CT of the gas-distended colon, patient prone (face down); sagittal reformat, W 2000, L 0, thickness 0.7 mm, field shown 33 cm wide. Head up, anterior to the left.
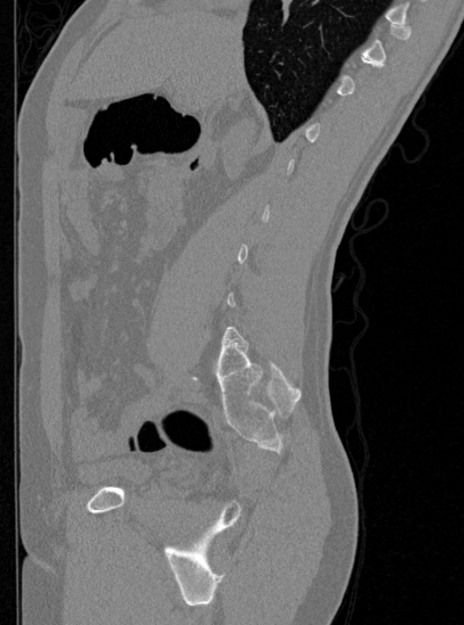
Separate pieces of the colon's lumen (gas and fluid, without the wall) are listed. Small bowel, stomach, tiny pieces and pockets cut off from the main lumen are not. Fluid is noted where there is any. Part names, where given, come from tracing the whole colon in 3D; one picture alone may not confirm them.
Boxes give (left top right bottom), outlines (x y x y ...) and points (x y), in pixels.
The plane lies 3 cm right of the midline. The open lumen of the colon shows in 2 places.
1. Transverse colon near the hepatic flexure: outline (145 93 153 94 154 100 165 99 182 117 193 117 199 126 196 140 180 152 151 153 140 152 132 142 127 163 117 163 111 150 110 161 104 156 93 166 85 155 84 143 99 110); 3.5 cm wide.
2. Rectum: (163 411 210 450); 2.3 cm wide.